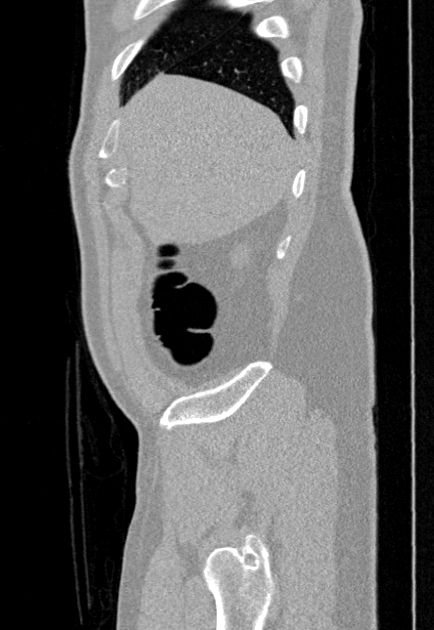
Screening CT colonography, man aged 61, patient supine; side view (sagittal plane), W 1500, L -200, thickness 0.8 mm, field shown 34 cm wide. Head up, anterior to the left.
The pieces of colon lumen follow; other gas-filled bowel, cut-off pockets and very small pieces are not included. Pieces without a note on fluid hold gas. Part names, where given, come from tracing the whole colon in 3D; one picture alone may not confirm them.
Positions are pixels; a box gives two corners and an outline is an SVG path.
The plane lies 11 cm right of the midline. Colon lumen: 2 pieces.
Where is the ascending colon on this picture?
x1=152 y1=272 x2=215 y2=364, 3.3 cm wide; x1=160 y1=245 x2=176 y2=255, 0.8 cm wide.